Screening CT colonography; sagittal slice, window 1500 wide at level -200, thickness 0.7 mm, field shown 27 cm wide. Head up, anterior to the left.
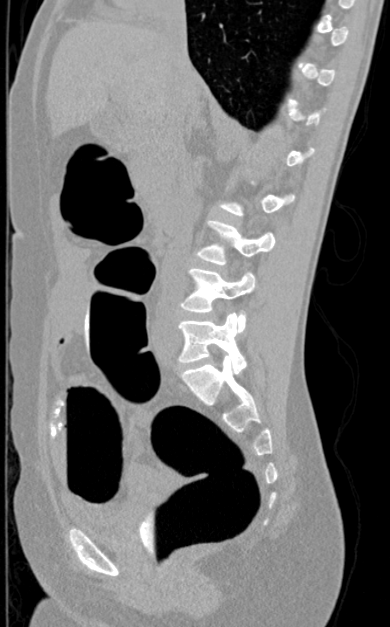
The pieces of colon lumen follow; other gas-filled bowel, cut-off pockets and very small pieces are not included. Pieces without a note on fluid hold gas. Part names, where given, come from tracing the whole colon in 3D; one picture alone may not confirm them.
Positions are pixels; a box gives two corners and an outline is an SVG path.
Position: prone, as the fluid layers on the anterior side.
The plane lies 2 cm right of the midline. 5 separate pieces of colon lumen.
1. Cecum: x1=46 y1=381 x2=121 y2=502; 4.9 cm wide; fluid fills about 20%, fluid at outline M76 381L81 383L82 386H71L66 391L65 426L67 428L68 486H64L52 465L46 445L52 435L51 421L54 417V401L59 394L60 388Z.
2. Transverse colon: x1=60 y1=144 x2=142 y2=245; 4.4 cm wide.
3. Sigmoid colon: x1=85 y1=292 x2=159 y2=401; 4.1 cm wide; under 5% fluid, tagged bright, near 490 HU, up to 4 mm deep, fluid at x1=85 y1=308 x2=90 y2=341.
4. Sigmoid colon: x1=95 y1=247 x2=154 y2=294; 2.9 cm wide.
5. Rectum near the sigmoid colon: outline M174 406L204 416L234 443L242 455L241 468L254 478L259 504L238 534L220 541L178 546L158 559L156 550L146 549L140 534L147 511L156 504L160 507L185 485L209 475L182 474L156 453L151 439L152 423L163 409Z; 4.4 cm wide; fluid fills about 5%, tagged (410 HU), up to 14 mm deep, fluid at x1=140 y1=505 x2=159 y2=552.